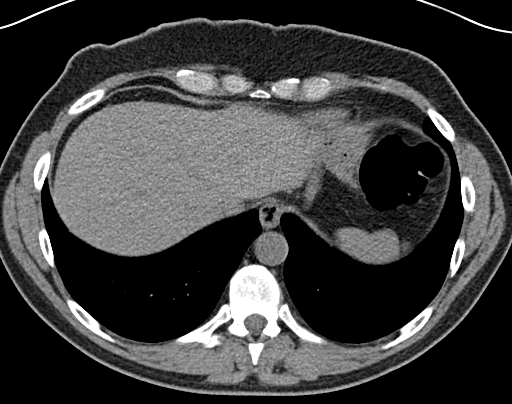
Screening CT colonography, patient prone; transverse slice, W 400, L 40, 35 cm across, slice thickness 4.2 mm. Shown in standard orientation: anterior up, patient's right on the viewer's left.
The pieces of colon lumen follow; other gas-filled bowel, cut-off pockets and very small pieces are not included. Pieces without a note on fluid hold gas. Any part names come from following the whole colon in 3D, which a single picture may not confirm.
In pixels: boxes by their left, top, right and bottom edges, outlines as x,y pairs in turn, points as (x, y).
Height: about 22 cm above the top of the iliac crests. One piece of colon lumen.
1. Left colic (splenic) flexure, on the patient's left: (l=360, t=139, r=441, b=206); 3.7 cm wide.
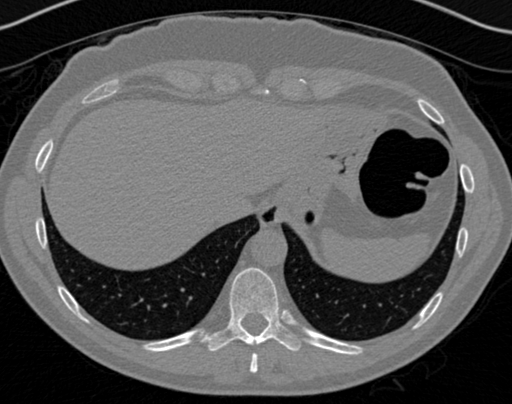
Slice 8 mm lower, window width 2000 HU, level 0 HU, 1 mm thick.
Colon lumen: one piece.
1. Left colic (splenic) flexure, on the patient's left: (l=360, t=130, r=448, b=216); 3.4 cm wide.
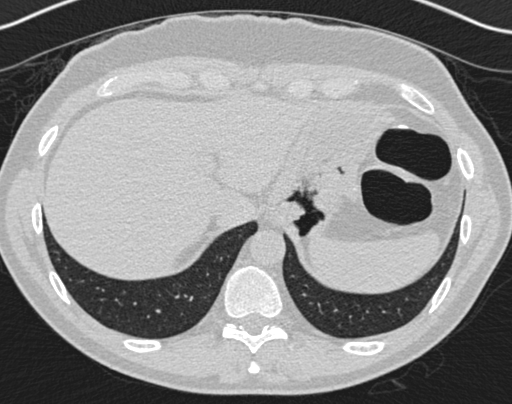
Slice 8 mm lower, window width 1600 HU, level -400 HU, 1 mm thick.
2 separate pieces of colon lumen.
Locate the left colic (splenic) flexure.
Descending colon running into the left colic (splenic) flexure, on the patient's left, (l=361, t=170, r=431, b=224), 3.1 cm wide; on the patient's left, (l=376, t=125, r=450, b=179), 3.0 cm wide, under 5% fluid, tagged bright, near 290 HU, up to 3 mm deep, fluid at (l=392, t=125, r=408, b=129).